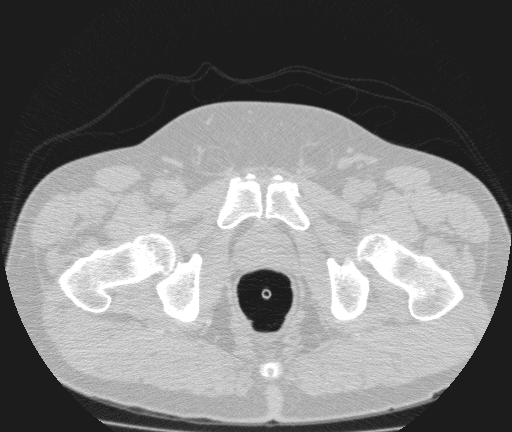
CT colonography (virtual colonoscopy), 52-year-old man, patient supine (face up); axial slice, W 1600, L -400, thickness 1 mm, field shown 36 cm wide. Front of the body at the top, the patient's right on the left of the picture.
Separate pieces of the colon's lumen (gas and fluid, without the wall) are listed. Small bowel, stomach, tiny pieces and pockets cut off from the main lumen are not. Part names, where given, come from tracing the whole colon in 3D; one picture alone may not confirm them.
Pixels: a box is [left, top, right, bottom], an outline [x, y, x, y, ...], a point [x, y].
Height: about 15 cm below the iliac crests. Colon lumen: one piece.
1. Rectum, near the midline: [238, 270, 291, 342]; 3.6 cm wide; a trace of fluid.